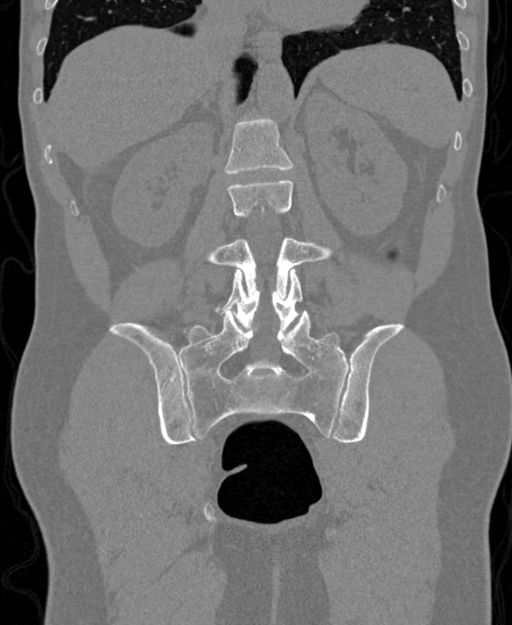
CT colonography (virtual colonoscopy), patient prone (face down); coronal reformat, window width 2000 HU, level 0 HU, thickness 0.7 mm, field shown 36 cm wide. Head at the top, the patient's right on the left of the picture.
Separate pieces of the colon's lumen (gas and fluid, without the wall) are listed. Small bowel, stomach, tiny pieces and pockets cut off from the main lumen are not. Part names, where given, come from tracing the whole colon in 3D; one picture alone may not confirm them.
Pixels: a box is [left, top, right, bottom], an outline [x, y, x, y, ...], a point [x, y].
Colon lumen: one piece.
| Part | Side | Place | Width | Content |
| --- | --- | --- | --- | --- |
| rectum | near the midline | [218, 421, 321, 523] | 5.1 cm | no fluid |